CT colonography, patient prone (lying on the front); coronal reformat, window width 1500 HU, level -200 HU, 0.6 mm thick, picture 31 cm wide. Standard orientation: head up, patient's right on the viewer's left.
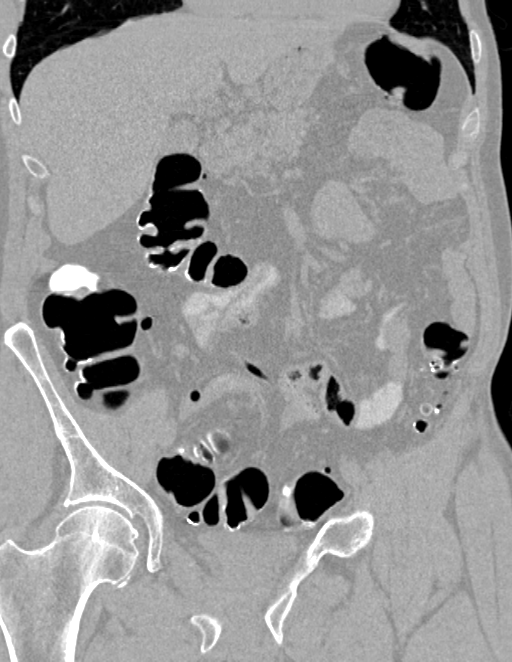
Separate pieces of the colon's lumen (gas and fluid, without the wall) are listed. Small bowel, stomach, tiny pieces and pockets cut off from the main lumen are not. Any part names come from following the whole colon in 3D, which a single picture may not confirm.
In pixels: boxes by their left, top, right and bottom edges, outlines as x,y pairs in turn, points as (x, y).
14 separate pieces of colon lumen.
1. Ascending colon, on the patient's right: (l=43, t=289, r=135, b=359); 3.1 cm wide; gas, with bright residue at its wall.
2. Ascending colon, on the patient's right: (l=50, t=264, r=99, b=290); 1.6 cm wide; filled with fluid, tagged (1030 HU).
3. Ascending colon near the cecum, on the patient's right: outline (120,357,134,358,138,368,136,377,125,384,106,385,99,389,92,389,88,397,81,397,78,392,78,386,80,383,88,382,83,370,87,366,97,365,98,363); 1.6 cm wide; gas, with bright residue at its wall.
4. Cecum near the ascending colon, on the patient's right: (l=105, t=391, r=126, b=405); 0.8 cm wide; filled with gas.
5. Transverse colon running into the hepatic flexure, on the patient's right: outline (177,154,193,157,199,163,199,174,194,181,170,187,168,191,196,190,200,193,206,203,206,217,186,220,183,228,196,226,202,228,201,233,197,237,176,238,166,247,145,247,141,243,142,236,155,238,159,233,153,222,142,225,139,222,142,213,152,209,150,200,155,192,153,185,157,167,162,158); 2.3 cm wide; gas, with bright residue at its wall.
6. Transverse colon near the hepatic flexure, on the patient's right: (l=150, t=249, r=187, b=266); 0.8 cm wide; gas, with bright residue at its wall.
7. Sigmoid colon, on the patient's right: (l=157, t=456, r=214, b=506); 2.2 cm wide; gas-filled, no fluid.
8. Transverse colon, near the midline: outline (208,241,214,244,216,250,214,255,205,267,202,278,200,278,199,280,195,280,189,273,191,259,196,249,201,244,207,243); 1.1 cm wide; gas-filled; some tagged residue lies along the wall.
9. Sigmoid colon, on the patient's right: (l=203, t=495, r=217, b=524); 0.8 cm wide; gas-filled, no fluid.
10. Transverse colon, near the midline: (l=212, t=256, r=246, b=286); 1.7 cm wide; no fluid.
11. Sigmoid colon, near the midline: outline (250,467,259,470,264,475,267,484,266,499,262,506,256,507,249,495,241,489,240,496,246,517,238,521,236,526,230,526,226,512,228,504,227,484,229,480,233,480,243,470); 1.5 cm wide; gas-filled; some tagged residue lies along the wall.
12. Sigmoid colon, on the patient's left: (l=295, t=472, r=342, b=519); 2.4 cm wide; gas-filled, no fluid.
13. Splenic flexure, on the patient's left: outline (383,36,400,50,409,51,429,64,433,58,438,61,438,85,433,100,425,108,414,110,405,105,406,86,396,85,385,90,372,77,366,63,366,53,369,46); 2.4 cm wide; gas-filled, no fluid.
14. Sigmoid colon, on the patient's left: outline (436,322,448,325,450,329,455,330,456,332,461,332,466,337,461,339,458,343,459,349,464,350,464,352,460,356,455,359,451,359,448,362,449,360,444,357,447,354,444,349,441,349,440,347,427,346,424,341,425,330,431,324,435,324); 1.4 cm wide; gas only.